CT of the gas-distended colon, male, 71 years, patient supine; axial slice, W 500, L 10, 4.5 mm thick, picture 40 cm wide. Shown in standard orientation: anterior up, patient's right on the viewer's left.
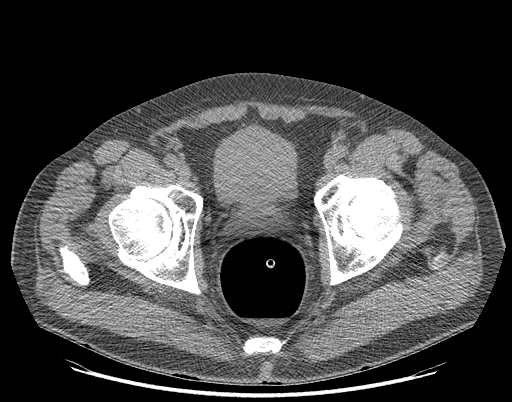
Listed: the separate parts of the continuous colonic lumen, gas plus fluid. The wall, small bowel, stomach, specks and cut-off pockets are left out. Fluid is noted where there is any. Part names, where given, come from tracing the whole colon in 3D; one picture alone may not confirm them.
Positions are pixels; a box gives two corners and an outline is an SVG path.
Level: about 15 cm below the iliac crests. One piece of colon lumen.
1. Rectum, across the midline: x1=221 y1=240 x2=303 y2=315; 5.8 cm wide.
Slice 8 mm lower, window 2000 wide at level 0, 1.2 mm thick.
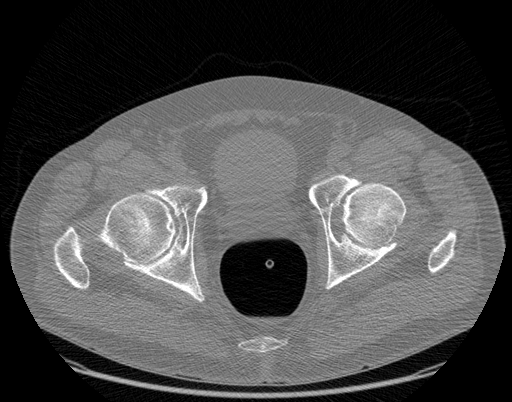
One piece of colon lumen.
1. Rectum, across the midline: x1=220 y1=240 x2=306 y2=315; 5.8 cm wide.
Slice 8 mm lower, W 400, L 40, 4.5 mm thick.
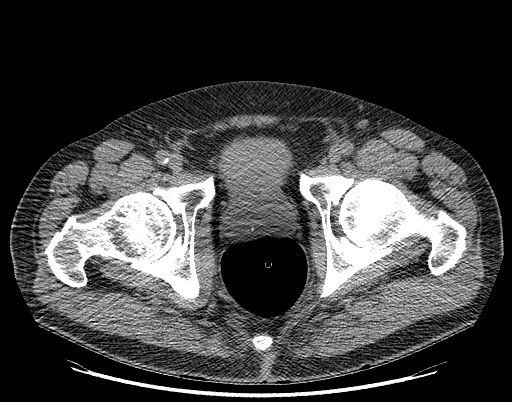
One piece of colon lumen.
1. Rectum, across the midline: x1=222 y1=240 x2=305 y2=315; 5.5 cm wide.